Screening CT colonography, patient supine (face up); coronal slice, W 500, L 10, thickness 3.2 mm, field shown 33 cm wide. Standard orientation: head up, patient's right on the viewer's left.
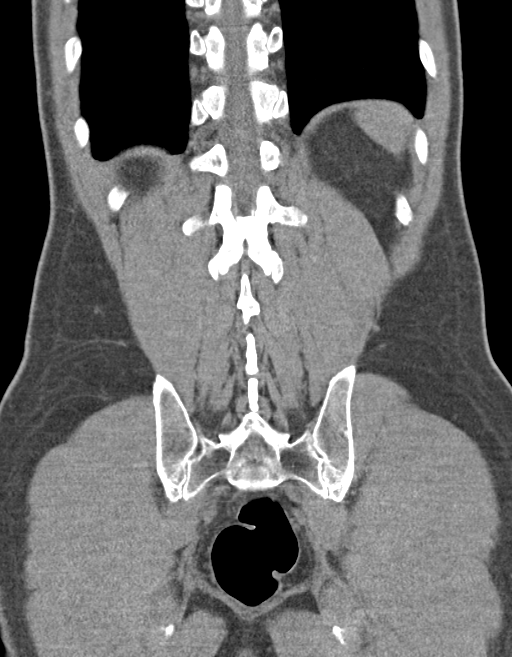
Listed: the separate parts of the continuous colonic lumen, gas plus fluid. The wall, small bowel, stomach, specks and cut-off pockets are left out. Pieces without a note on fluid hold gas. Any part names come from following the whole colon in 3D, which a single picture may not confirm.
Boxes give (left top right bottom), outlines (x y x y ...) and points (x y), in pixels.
Colon lumen: one piece.
Rectum, near the midline, at (213 501 296 604): 3.8 cm wide.